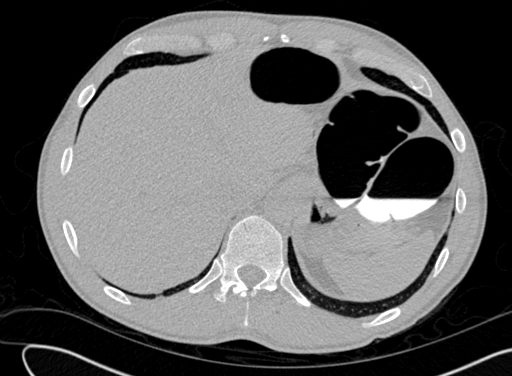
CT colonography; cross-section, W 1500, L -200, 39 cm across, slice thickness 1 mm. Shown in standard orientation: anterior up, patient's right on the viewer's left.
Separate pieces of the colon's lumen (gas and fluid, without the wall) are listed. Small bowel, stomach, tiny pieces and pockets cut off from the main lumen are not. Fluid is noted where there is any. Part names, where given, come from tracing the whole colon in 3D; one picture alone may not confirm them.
Positions are pixels; a box gives two corners and an outline is an SVG path.
The fluid lies against the back wall of the bowel, so the patient is supine.
The slice lies about 19 cm above the iliac crests. The open lumen of the colon shows in 2 places.
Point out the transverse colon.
On the patient's left, x1=251 y1=48 x2=338 y2=103, 4.2 cm wide; left colic (splenic) flexure running into the transverse colon, on the patient's left, x1=317 y1=90 x2=452 y2=222, 4.8 cm wide, about 15% fluid, contrast-tagged, about 760 HU, up to 21 mm deep, fluid at x1=353 y1=195 x2=437 y2=222.
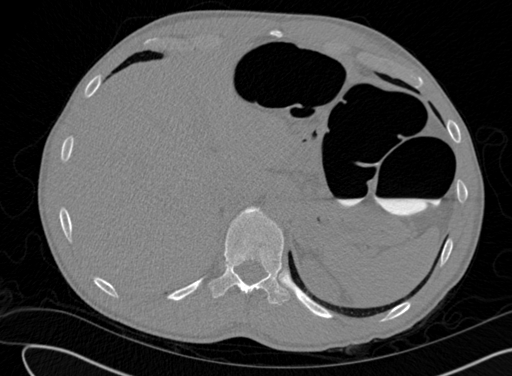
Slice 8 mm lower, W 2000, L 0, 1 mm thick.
Colon lumen: 3 pieces.
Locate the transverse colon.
On the patient's left, x1=234 y1=42 x2=345 y2=116, 4.8 cm wide; on the patient's left, outline M360 84L416 98L426 111V120L413 134L397 133L400 140L377 161L353 162L362 168H375L372 177L365 181L366 193L353 203L349 197L334 195L328 185L323 140L330 131L332 110L340 102L346 104L345 94Z, 4.8 cm wide, a little fluid, tagged bright, near 640 HU, up to 5 mm deep, fluid at x1=350 y1=197 x2=362 y2=203.
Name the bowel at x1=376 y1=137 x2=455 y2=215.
Left colic (splenic) flexure, 5.1 cm wide, fluid fills about 20%, tagged (750 HU), up to 16 mm deep, fluid at x1=376 y1=195 x2=441 y2=215.
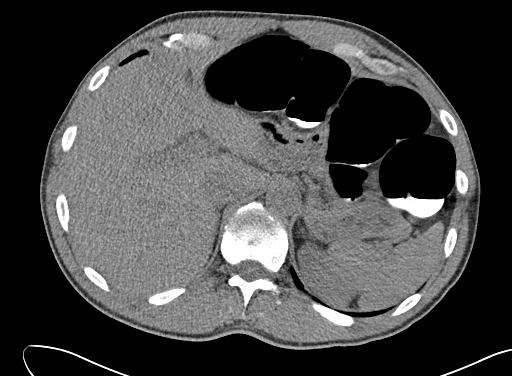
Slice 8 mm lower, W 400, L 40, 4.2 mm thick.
4 separate pieces of colon lumen.
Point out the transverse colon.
Near the midline, outline M264 37H285L306 46L298 57L299 66L310 51L326 53L346 65L348 77L337 96L323 109L317 124L307 126L290 119L287 109L297 100L293 93L283 107L256 109L238 101L231 75L232 99L213 90L211 71L237 49Z, 5.0 cm wide, under 5% fluid, tagged (770 HU), up to 8 mm deep, fluid at x1=290 y1=117 x2=318 y2=126; on the patient's left, x1=329 y1=79 x2=429 y2=162, 4.7 cm wide; on the patient's left, x1=331 y1=165 x2=362 y2=195, 1.8 cm wide.
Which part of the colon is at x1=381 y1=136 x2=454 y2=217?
Descending colon running into the left colic (splenic) flexure, 4.4 cm wide, 15% of it is fluid, tagged bright, near 810 HU, up to 18 mm deep, fluid at x1=410 y1=195 x2=443 y2=217 and x1=388 y1=196 x2=406 y2=206.